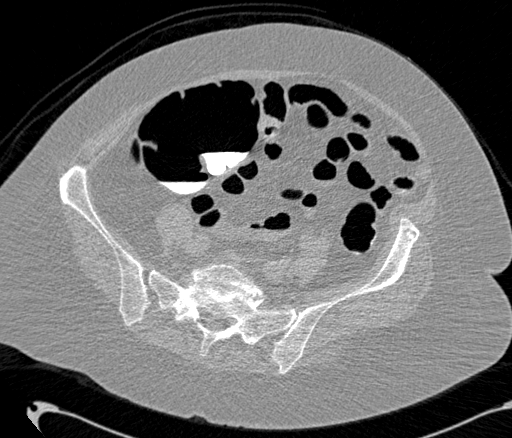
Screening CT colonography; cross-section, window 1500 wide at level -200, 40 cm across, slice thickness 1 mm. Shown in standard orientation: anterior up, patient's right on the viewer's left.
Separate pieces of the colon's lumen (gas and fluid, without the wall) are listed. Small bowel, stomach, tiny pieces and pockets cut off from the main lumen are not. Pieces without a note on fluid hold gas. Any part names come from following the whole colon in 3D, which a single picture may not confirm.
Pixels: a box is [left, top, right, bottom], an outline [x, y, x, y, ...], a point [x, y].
The fluid lies against the posterior wall of the bowel, so the patient is supine.
The slice lies about 4 cm below the top of the iliac crests. 2 separate pieces of colon lumen.
| Part | Side | Place | Width | Content |
| --- | --- | --- | --- | --- |
| cecum near the ascending colon | on the patient's right | [139, 81, 258, 193] | 5.6 cm | 10% of it is fluid, tagged (2110 HU), up to 19 mm deep, fluid at [202, 151, 246, 174] and [160, 179, 208, 193] |
| sigmoid-descending junction | on the patient's left | [341, 203, 374, 250] | 2.3 cm | gas |
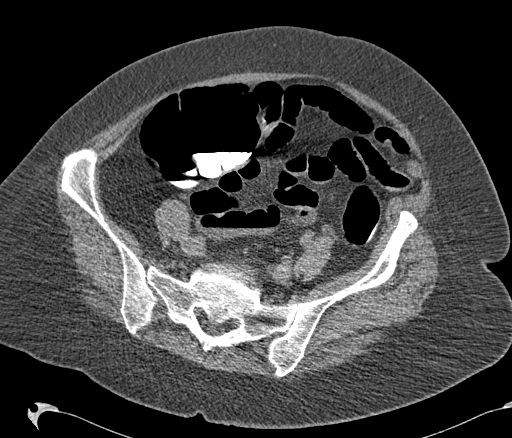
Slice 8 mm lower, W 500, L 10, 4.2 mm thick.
Colon lumen: 2 pieces.
| Part | Side | Place | Width | Content |
| --- | --- | --- | --- | --- |
| cecum near the ascending colon | on the patient's right | [141, 85, 259, 186] | 5.8 cm | 15% of it is fluid, tagged (2110 HU), up to 22 mm deep, fluid at [194, 150, 249, 177] and [170, 167, 195, 186] |
| sigmoid-descending junction | on the patient's left | [344, 189, 378, 242] | 2.5 cm | gas-filled; some tagged residue lies along the wall |
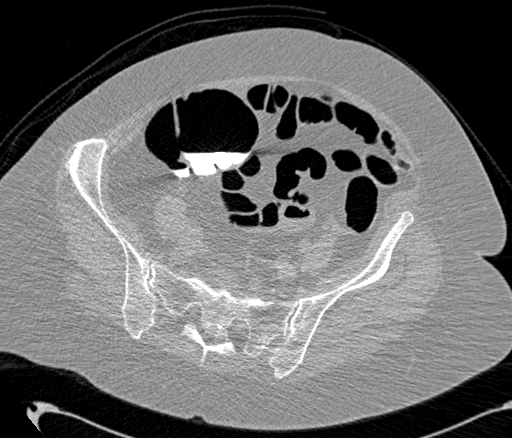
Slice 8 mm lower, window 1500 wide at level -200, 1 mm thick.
The open lumen of the colon shows in 2 places.
| Part | Side | Place | Width | Content |
| --- | --- | --- | --- | --- |
| cecum near the ascending colon | on the patient's right | [145, 90, 257, 176] | 5.7 cm | fluid fills about 15%, tagged bright, near 1960 HU, up to 21 mm deep, fluid at [174, 150, 245, 176] |
| sigmoid-descending junction | on the patient's left | [346, 177, 376, 231] | 2.3 cm | gas |